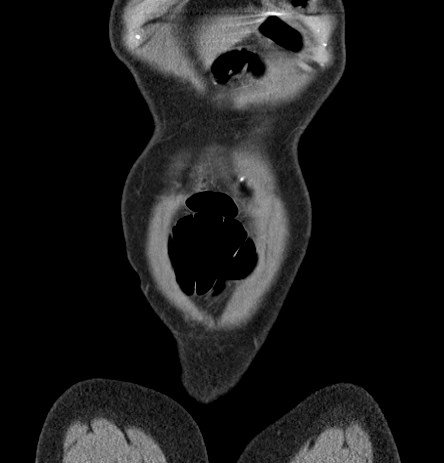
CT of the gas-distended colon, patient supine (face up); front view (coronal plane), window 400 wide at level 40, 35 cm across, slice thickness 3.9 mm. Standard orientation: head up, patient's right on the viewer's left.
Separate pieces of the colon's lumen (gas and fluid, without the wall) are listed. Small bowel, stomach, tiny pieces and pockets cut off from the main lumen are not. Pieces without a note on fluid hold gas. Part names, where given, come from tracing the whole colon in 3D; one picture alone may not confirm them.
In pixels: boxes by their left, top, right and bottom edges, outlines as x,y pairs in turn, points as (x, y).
Colon lumen: 3 pieces.
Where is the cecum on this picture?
Near the midline, (l=174, t=213, r=245, b=293), 4.4 cm wide; near the midline, outline (247,241,252,246,252,254,247,268,239,275,227,276,225,274,227,269,237,256,242,246), 1.2 cm wide.
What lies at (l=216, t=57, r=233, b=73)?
Transverse colon, 0.9 cm wide.